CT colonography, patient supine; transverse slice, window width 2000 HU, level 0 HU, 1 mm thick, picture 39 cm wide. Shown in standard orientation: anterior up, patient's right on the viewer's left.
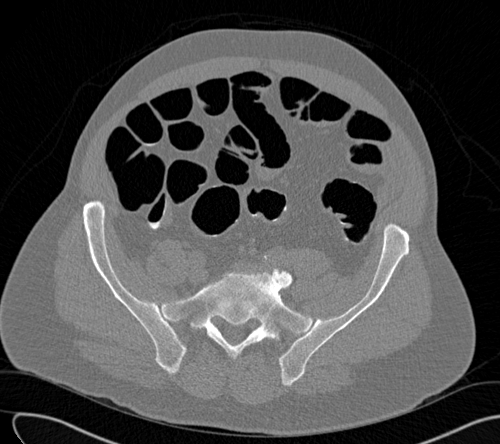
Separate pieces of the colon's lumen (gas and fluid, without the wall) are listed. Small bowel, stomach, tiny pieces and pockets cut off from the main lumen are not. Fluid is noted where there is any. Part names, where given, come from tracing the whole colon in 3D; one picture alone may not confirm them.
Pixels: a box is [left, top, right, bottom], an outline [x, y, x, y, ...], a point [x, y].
The slice lies about 4 cm below the top of the iliac crests. Colon lumen: 4 pieces.
Cecum, on the patient's right, at outline [118, 127, 125, 128, 140, 144, 126, 158, 126, 162, 142, 152, 145, 158, 151, 154, 159, 158, 164, 167, 161, 187, 153, 200, 141, 203, 134, 210, 125, 208, 122, 204, 118, 186, 106, 160, 108, 140]: 3.5 cm wide. Sigmoid colon, on the patient's right, at [192, 186, 239, 234]: 3.2 cm wide. Sigmoid colon, near the midline, at [247, 190, 285, 219]: 1.9 cm wide, gas, with bright residue at its wall. Junction of the sigmoid and descending colon, on the patient's left, at outline [335, 179, 359, 185, 371, 194, 375, 204, 374, 214, 367, 231, 358, 241, 349, 238, 344, 229, 352, 228, 354, 225, 349, 221, 342, 220, 348, 216, 343, 212, 334, 212, 330, 205, 325, 206, 323, 202, 325, 187]: 2.5 cm wide, gas-filled; some tagged residue lies along the wall.